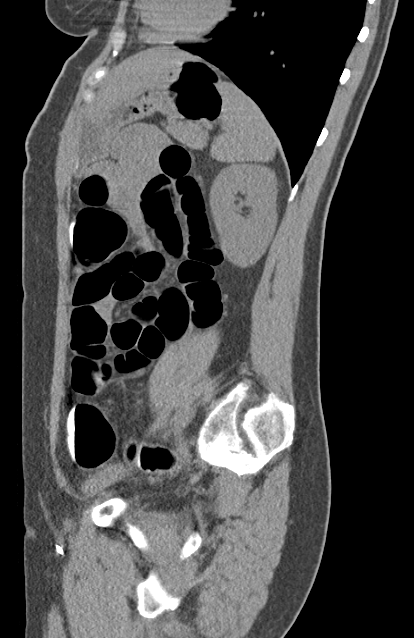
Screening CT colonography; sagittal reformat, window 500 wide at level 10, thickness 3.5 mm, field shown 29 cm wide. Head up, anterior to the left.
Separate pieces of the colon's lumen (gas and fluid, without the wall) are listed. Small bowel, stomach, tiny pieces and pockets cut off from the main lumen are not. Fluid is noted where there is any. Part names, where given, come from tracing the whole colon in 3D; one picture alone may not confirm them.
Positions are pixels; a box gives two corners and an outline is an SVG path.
Position: prone (face down), as the fluid layers on the front side.
The plane lies 6 cm left of the midline. 3 separate pieces of colon lumen.
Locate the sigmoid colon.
x1=68 y1=405 x2=113 y2=466, 3.1 cm wide, about 15% fluid, contrast-tagged, about 660 HU, up to 6 mm deep, fluid at x1=68 y1=409 x2=75 y2=458; x1=142 y1=451 x2=169 y2=468, 1.0 cm wide, gas-filled; some tagged residue lies along the wall.
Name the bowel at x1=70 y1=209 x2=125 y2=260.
Transverse colon, 3.0 cm wide, under 5% fluid, tagged bright, near 480 HU, up to 5 mm deep, fluid at x1=70 y1=223 x2=76 y2=236.